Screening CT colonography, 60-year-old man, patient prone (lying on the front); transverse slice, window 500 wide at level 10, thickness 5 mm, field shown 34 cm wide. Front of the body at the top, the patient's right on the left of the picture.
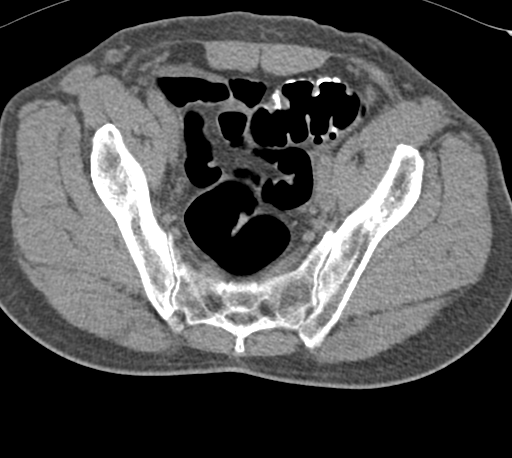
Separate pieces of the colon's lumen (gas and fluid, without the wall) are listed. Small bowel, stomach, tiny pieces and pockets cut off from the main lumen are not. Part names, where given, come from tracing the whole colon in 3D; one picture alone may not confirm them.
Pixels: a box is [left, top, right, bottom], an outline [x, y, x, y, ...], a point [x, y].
Height: about 9 cm below the iliac crests. 2 separate pieces of colon lumen.
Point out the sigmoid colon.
On the patient's left, outline [325, 78, 337, 79, 338, 84, 344, 87, 343, 93, 351, 99, 356, 98, 356, 112, 351, 120, 343, 125, 335, 124, 335, 116, 331, 113, 326, 120, 325, 131, 317, 135, 320, 141, 316, 142, 317, 135, 311, 127, 312, 115, 307, 111, 303, 114, 306, 135, 302, 139, 294, 140, 289, 130, 285, 131, 285, 142, 282, 144, 263, 143, 256, 138, 253, 120, 259, 111, 264, 110, 274, 118, 278, 112, 287, 114, 292, 110, 291, 98, 283, 92, 286, 85, 309, 83, 308, 95, 314, 99, 322, 91, 319, 80], 1.7 cm wide, a little fluid, tagged (630 HU), up to 5 mm deep, fluid at [319, 78, 339, 84].
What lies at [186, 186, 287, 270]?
Rectum near the sigmoid colon, 3.0 cm wide, filled with gas.